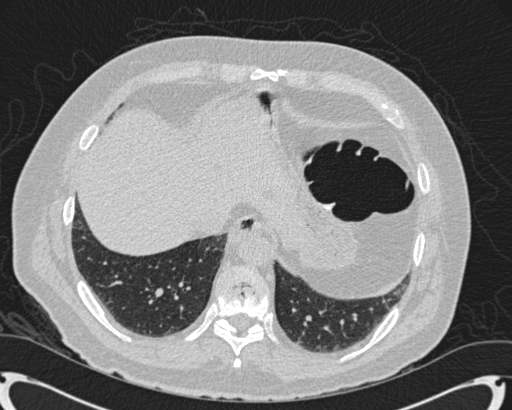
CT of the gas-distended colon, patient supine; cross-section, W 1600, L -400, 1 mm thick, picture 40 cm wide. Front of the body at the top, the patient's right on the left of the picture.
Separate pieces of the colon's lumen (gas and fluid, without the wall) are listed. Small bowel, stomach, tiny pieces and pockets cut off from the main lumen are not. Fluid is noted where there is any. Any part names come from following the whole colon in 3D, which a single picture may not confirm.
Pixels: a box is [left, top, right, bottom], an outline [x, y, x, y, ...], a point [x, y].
The slice lies about 21 cm above the iliac crests. Colon lumen: one piece.
1. Left colic (splenic) flexure, on the patient's left: [305, 140, 413, 220]; 4.5 cm wide; gas, with bright residue at its wall.